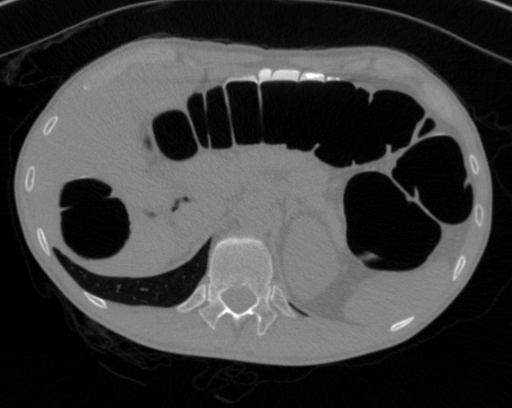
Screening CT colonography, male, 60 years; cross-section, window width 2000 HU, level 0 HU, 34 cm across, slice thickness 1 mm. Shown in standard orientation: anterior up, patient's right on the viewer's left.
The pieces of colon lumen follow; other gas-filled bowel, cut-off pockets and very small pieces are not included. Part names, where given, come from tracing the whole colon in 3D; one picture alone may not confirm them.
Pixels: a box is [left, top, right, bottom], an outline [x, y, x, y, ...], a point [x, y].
Position: prone, as the fluid layers on the front side.
Level: about 14 cm above the iliac crests. The open lumen of the colon shows in 7 places.
1. Right colic (hepatic) flexure, on the patient's right: [61, 179, 128, 257]; 4.1 cm wide; filled with gas.
2. Transverse colon, on the patient's right: [153, 111, 196, 158]; 2.4 cm wide; gas-filled, no fluid.
3. Transverse colon, near the midline: [188, 87, 231, 147]; 1.7 cm wide; gas-filled, no fluid.
4. Transverse colon, on the patient's left: [227, 69, 423, 166]; 4.9 cm wide; fluid fills about 10%, tagged (560 HU), up to 13 mm deep, fluid at [228, 69, 343, 87].
5. Descending colon near the left colic (splenic) flexure, on the patient's left: [344, 172, 440, 269]; 4.4 cm wide; filled with gas.
6. Transverse colon near the left colic (splenic) flexure, on the patient's left: outline [437, 136, 449, 137, 458, 146, 465, 172, 462, 186, 471, 189, 470, 210, 458, 222, 439, 219, 423, 204, 415, 185, 411, 195, 392, 173, 397, 161, 413, 146]; 3.7 cm wide; no fluid.
7. Transverse colon, on the patient's left: [419, 119, 433, 135]; 0.5 cm wide; gas only.